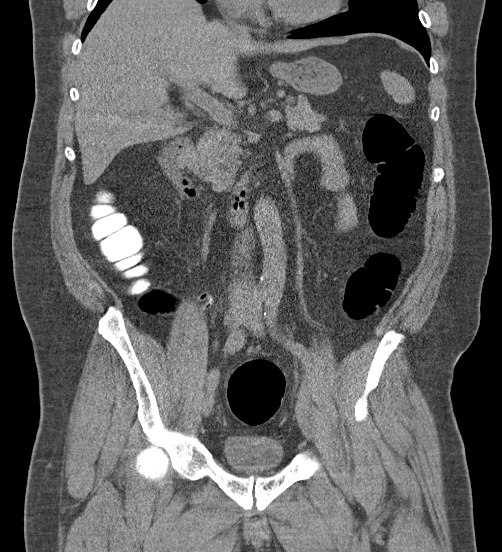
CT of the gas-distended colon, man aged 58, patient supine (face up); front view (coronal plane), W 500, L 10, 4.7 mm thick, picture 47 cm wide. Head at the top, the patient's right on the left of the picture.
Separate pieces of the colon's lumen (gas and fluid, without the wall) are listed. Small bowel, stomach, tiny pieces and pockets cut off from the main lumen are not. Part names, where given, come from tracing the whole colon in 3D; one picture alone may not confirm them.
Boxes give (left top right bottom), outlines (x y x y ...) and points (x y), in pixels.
The open lumen of the colon shows in 5 places.
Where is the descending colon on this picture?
Descending colon near the sigmoid colon, on the patient's left, outline (376 255 390 256 396 260 395 281 392 287 383 288 389 294 381 304 377 302 372 305 371 308 374 310 366 311 363 315 352 316 344 306 348 282 361 268 366 271 368 268 365 265), 3.3 cm wide, no fluid; on the patient's left, (363 116 423 234), 3.8 cm wide, no fluid.
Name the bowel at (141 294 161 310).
Cecum, 1.3 cm wide, no fluid.
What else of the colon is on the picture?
Ascending colon near the cecum, on the patient's right, outline (95 206 109 206 112 213 119 213 124 217 126 226 136 230 140 237 140 246 137 251 140 256 133 266 143 267 145 269 141 274 126 275 127 270 119 269 115 265 116 262 111 261 103 252 104 239 97 239 93 232 93 226 99 218 94 216), 3.4 cm wide, fluid-filled, almost no gas, contrast-tagged, about 540 HU.
Upper rectum or lowest sigmoid colon, near the midline, (228 361 284 424), 4.9 cm wide, gas-filled, no fluid.